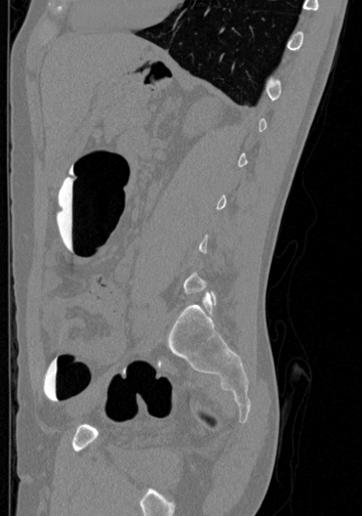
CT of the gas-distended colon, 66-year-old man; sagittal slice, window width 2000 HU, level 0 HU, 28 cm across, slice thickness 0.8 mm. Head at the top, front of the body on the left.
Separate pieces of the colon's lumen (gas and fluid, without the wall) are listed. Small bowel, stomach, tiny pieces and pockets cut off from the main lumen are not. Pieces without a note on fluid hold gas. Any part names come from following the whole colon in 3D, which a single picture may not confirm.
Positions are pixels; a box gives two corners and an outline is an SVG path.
Patient prone (lying on the front): fluid settles along the front wall.
The plane lies 3 cm left of the midline. Colon lumen: 3 pieces.
1. Sigmoid colon: x1=44 y1=355 x2=90 y2=399; 2.8 cm wide; 30% of it is fluid, tagged (970 HU), up to 12 mm deep, fluid at x1=44 y1=359 x2=58 y2=399.
2. Transverse colon: x1=56 y1=152 x2=129 y2=256; 5.1 cm wide; fluid fills about 20%, tagged (940 HU), up to 17 mm deep, fluid at x1=56 y1=166 x2=77 y2=251.
3. Sigmoid colon: x1=106 y1=361 x2=171 y2=421; 2.3 cm wide.